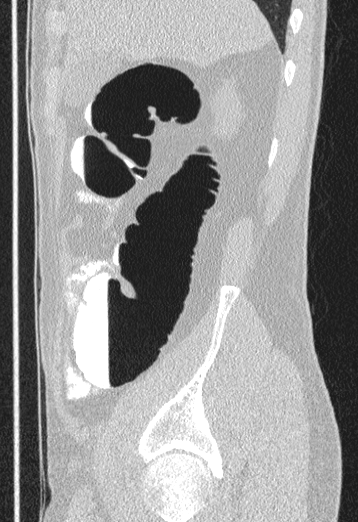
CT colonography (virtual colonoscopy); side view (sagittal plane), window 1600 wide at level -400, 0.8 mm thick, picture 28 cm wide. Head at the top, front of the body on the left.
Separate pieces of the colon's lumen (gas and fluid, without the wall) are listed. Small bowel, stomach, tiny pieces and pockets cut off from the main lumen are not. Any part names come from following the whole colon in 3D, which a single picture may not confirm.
Pixels: a box is [left, top, right, bottom], an outline [x, y, x, y, ...], a point [x, y].
Patient prone (lying on the front): fluid settles along the anterior wall.
The plane lies 9 cm right of the midline. Colon lumen: 3 pieces.
1. Transverse colon: outline [81, 136, 96, 137, 111, 154, 122, 161, 134, 179, 126, 191, 118, 196, 106, 197, 89, 187, 73, 169, 71, 149, 75, 140]; 3.2 cm wide; fluid fills about 20%, contrast-tagged, about 560 HU, up to 13 mm deep, fluid at [71, 137, 86, 181].
2. Stretch from the ascending colon to the cecum: outline [193, 155, 209, 157, 215, 163, 206, 164, 216, 172, 218, 178, 211, 178, 218, 184, 217, 190, 207, 189, 214, 195, 214, 201, 201, 215, 193, 253, 189, 255, 191, 270, 181, 311, 165, 342, 157, 348, 154, 360, 144, 370, 119, 385, 94, 384, 84, 378, 74, 348, 74, 322, 87, 284, 81, 278, 108, 276, 119, 282, 122, 295, 137, 298, 122, 270, 112, 268, 117, 266, 113, 262, 115, 248, 128, 243, 123, 240, 130, 225, 140, 224, 136, 217, 138, 207, 151, 194, 162, 192]; 6.5 cm wide; 20% of it is fluid, tagged bright, near 740 HU, up to 31 mm deep, fluid at [112, 244, 121, 269] and [73, 276, 111, 386].
3. Transverse colon running into the hepatic flexure: outline [150, 63, 179, 71, 188, 78, 198, 94, 199, 106, 194, 118, 181, 123, 177, 116, 161, 120, 156, 107, 147, 105, 147, 119, 154, 123, 151, 132, 131, 134, 147, 139, 150, 145, 148, 162, 141, 166, 121, 152, 105, 131, 88, 124, 85, 112, 106, 84, 128, 70]; 4.1 cm wide; under 5% fluid, tagged bright, near 620 HU, up to 7 mm deep, fluid at [85, 103, 93, 125].